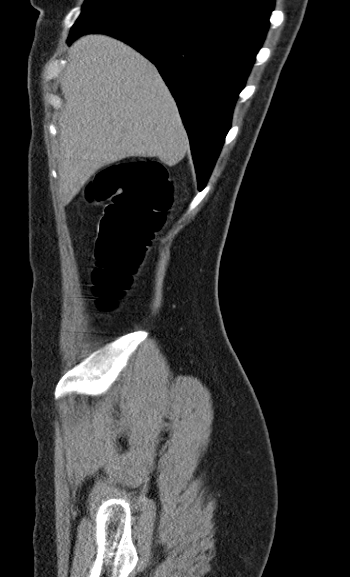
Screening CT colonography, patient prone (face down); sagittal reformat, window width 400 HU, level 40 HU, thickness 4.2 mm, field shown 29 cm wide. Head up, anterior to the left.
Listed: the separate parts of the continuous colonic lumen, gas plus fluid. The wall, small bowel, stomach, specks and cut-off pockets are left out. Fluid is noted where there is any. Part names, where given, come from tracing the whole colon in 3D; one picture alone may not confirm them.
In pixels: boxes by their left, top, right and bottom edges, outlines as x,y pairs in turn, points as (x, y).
The plane lies 10 cm right of the midline. Colon lumen: 3 pieces.
Colon at (l=94, t=269, r=129, b=287): 1.3 cm wide. Colon at (l=95, t=163, r=172, b=271): 4.1 cm wide. Colon at (l=97, t=288, r=119, b=297): 0.8 cm wide.